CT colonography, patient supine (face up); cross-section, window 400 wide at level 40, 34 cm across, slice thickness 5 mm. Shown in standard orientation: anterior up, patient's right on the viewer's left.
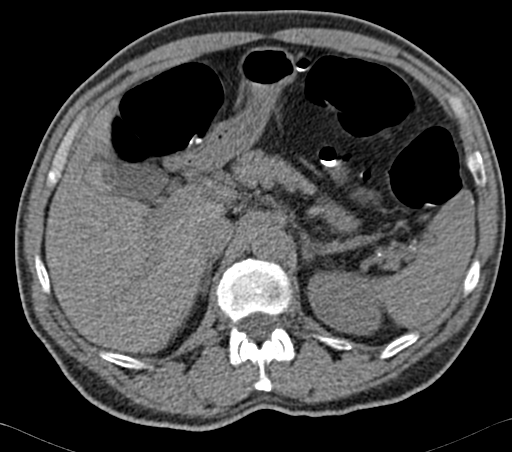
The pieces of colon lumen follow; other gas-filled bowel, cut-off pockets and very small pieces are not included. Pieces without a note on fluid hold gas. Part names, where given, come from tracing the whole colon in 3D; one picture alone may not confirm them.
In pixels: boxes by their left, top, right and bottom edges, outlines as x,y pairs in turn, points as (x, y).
The slice lies about 12 cm above the top of the iliac crests. Colon lumen: 4 pieces.
1. Hepatic flexure running into the ascending colon, on the patient's right: outline (117,123,126,128,141,144,145,150,141,155,130,156,121,150,116,139,115,129); 1.2 cm wide.
2. Hepatic flexure, on the patient's right: (l=121, t=64, r=222, b=151); 4.5 cm wide.
3. Transverse colon, on the patient's left: outline (323,58,356,60,389,71,409,92,405,115,366,133,351,130,341,116,357,114,351,109,339,108,344,97,332,91,330,101,311,82,312,70); 3.6 cm wide.
4. Descending colon running into the left colic (splenic) flexure, on the patient's left: (l=391, t=128, r=460, b=205); 3.9 cm wide.